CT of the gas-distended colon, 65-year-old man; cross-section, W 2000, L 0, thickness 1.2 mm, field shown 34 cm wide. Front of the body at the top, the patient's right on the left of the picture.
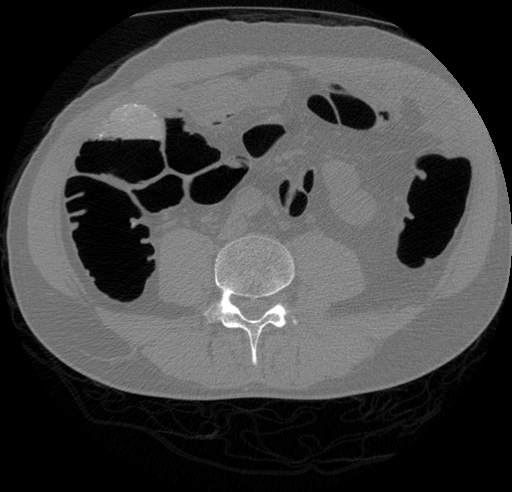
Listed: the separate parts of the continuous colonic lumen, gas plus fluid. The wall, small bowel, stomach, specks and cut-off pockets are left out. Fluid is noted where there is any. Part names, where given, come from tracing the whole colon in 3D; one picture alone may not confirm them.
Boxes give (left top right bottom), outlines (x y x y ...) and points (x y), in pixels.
Patient prone: fluid settles along the anterior wall.
Height: about 1 cm above the top of the iliac crests. 3 separate pieces of colon lumen.
| Part | Side | Place | Width | Content |
| --- | --- | --- | --- | --- |
| ascending colon near the cecum | on the patient's right | outline (78 176 124 192 140 213 128 218 129 227 140 224 148 230 139 242 152 247 153 252 145 258 147 263 153 260 153 269 134 298 120 300 101 290 79 255 73 237 79 222 71 218 85 214 87 209 70 212 66 203 85 192 69 196 65 193 68 180) | 3.9 cm | gas |
| cecum | on the patient's right | (76 101 163 182) | 4.3 cm | 45% of it is fluid, about 170 HU, up to 27 mm deep, fluid at (85 101 160 141) |
| descending colon | on the patient's left | outline (431 155 468 161 468 188 463 211 443 249 432 257 424 256 420 265 409 266 398 253 406 226 404 220 415 218 408 195 416 177 421 181 427 177 417 164) | 3.5 cm | gas |
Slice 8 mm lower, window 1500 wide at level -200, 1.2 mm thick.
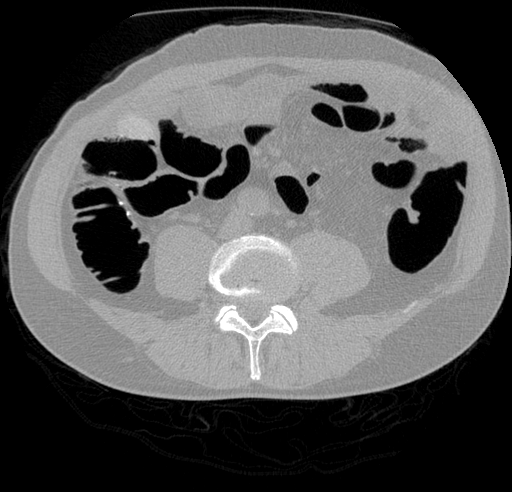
The open lumen of the colon shows in 4 places.
| Part | Side | Place | Width | Content |
| --- | --- | --- | --- | --- |
| ascending colon near the cecum | on the patient's right | outline (100 188 108 189 115 196 117 206 131 223 130 229 136 229 139 234 136 242 148 246 136 272 139 274 136 284 123 292 104 284 121 276 99 279 97 276 102 272 92 271 95 269 86 265 73 229 76 223 96 217 95 214 79 216 79 213 113 205 101 202 75 207 76 195) | 3.6 cm | gas |
| cecum | on the patient's right | (82 141 156 179) | 2.5 cm | gas |
| cecum | on the patient's right | (126 118 148 138) | 1.3 cm | fluid-filled, almost no gas, about 160 HU |
| descending colon near the sigmoid colon | on the patient's left | outline (461 163 465 164 464 186 458 179 454 182 462 200 450 235 440 251 422 267 415 271 401 269 393 263 389 251 388 228 393 215 402 209 410 224 418 224 421 213 412 206 411 197 426 174) | 2.9 cm | gas |
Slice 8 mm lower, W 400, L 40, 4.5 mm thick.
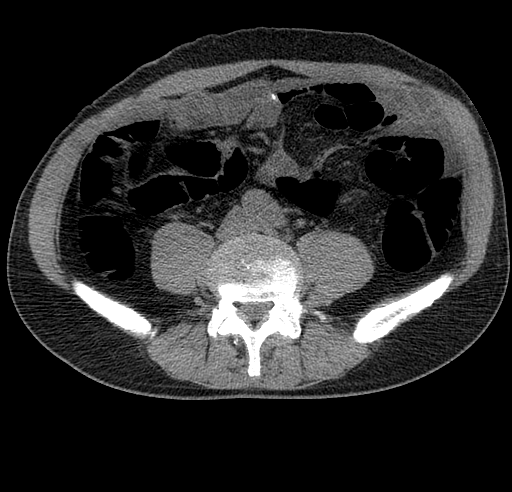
Colon lumen: 3 pieces.
| Part | Side | Place | Width |
| --- | --- | --- | --- |
| ascending colon | on the patient's right | (81 218 130 270) | 2.4 cm |
| sigmoid-descending junction | on the patient's left | (383 219 428 269) | 2.6 cm |
| descending colon | on the patient's left | outline (450 181 455 182 457 185 457 192 454 193 456 199 452 201 454 212 453 215 449 213 446 216 450 222 449 227 445 224 441 226 446 234 437 249 430 233 426 217 427 212 422 207 421 201 430 190) | 1.9 cm |